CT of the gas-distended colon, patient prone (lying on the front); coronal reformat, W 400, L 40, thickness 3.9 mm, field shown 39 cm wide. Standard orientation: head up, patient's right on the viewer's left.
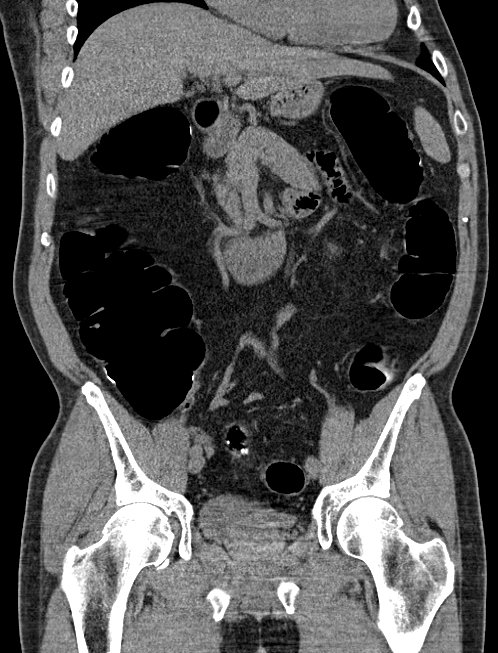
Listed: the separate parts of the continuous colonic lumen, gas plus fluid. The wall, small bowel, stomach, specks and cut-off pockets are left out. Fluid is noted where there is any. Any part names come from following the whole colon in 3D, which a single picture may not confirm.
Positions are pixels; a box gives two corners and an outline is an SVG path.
8 separate pieces of colon lumen.
| Part | Side | Place | Width | Content |
| --- | --- | --- | --- | --- |
| stretch from the ascending colon to the cecum | on the patient's right | outline M70 233L109 244L102 261L116 252L145 255L151 262L142 271L156 267L168 276L150 294L172 287L188 297L187 322L166 325L156 339L190 332L201 342L202 355L188 369L183 398L166 414L144 415L108 374L110 357L85 344L81 330L97 331L102 322H83L107 305L81 318L74 313L69 300L76 294L65 292L67 281L97 269L63 273L61 246Z | 5.5 cm | gas-filled; some tagged residue lies along the wall |
| transverse colon running into the right colic (hepatic) flexure | on the patient's right | x1=93 y1=108 x2=189 y2=177 | 4.2 cm | gas |
| sigmoid colon | on the patient's left | x1=268 y1=464 x2=302 y2=491 | 2.1 cm | gas |
| descending colon running into the left colic (splenic) flexure | on the patient's left | outline M350 88L379 96L387 105L384 113L393 114L403 123L411 145L406 149L414 151L420 169L410 199H389L374 186L335 123L332 107Z | 4.3 cm | gas |
| junction of the sigmoid and descending colon | on the patient's left | x1=351 y1=365 x2=383 y2=388 | 1.7 cm | gas |
| junction of the sigmoid and descending colon | on the patient's left | x1=360 y1=349 x2=377 y2=358 | 0.7 cm | gas |
| descending colon | on the patient's left | x1=392 y1=275 x2=450 y2=316 | 3.1 cm | gas |
| descending colon | on the patient's left | x1=400 y1=204 x2=454 y2=271 | 3.3 cm | gas |